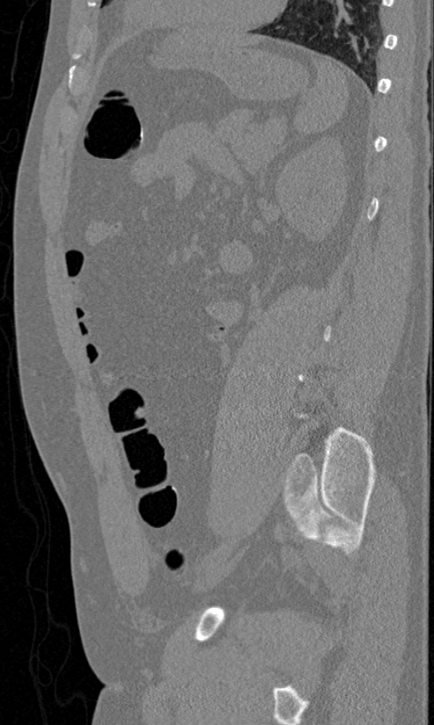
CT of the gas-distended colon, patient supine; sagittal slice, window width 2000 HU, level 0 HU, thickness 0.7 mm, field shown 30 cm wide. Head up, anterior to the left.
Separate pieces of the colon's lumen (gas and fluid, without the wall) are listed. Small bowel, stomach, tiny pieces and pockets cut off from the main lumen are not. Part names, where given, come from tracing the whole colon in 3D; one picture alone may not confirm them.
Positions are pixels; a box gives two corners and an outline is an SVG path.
The plane lies 6 cm left of the midline. 5 separate pieces of colon lumen.
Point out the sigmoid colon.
x1=109 y1=390 x2=144 y2=431, 1.6 cm wide, gas only; x1=123 y1=429 x2=165 y2=486, 2.4 cm wide, no fluid; x1=139 y1=486 x2=175 y2=526, 2.2 cm wide, filled with gas; x1=166 y1=550 x2=182 y2=567, 1.0 cm wide, no fluid.
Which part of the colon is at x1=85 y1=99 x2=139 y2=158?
Transverse colon, 3.3 cm wide, gas only.